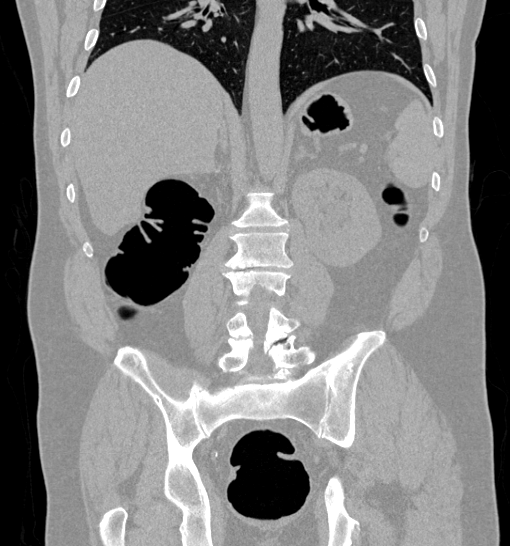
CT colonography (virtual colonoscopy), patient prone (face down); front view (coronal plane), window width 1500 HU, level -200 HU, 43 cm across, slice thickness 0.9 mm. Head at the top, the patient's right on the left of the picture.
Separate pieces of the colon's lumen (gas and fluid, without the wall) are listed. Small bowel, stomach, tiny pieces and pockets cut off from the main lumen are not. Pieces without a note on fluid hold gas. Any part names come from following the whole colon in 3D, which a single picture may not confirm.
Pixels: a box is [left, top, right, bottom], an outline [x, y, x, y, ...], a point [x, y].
4 separate pieces of colon lumen.
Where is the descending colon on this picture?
On the patient's left, [383, 187, 403, 203], 1.4 cm wide; on the patient's left, [394, 214, 407, 224], 0.9 cm wide.
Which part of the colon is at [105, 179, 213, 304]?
Ascending colon near the cecum, 5.1 cm wide.
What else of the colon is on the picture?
Rectum, near the midline, [228, 430, 309, 519], 5.3 cm wide.